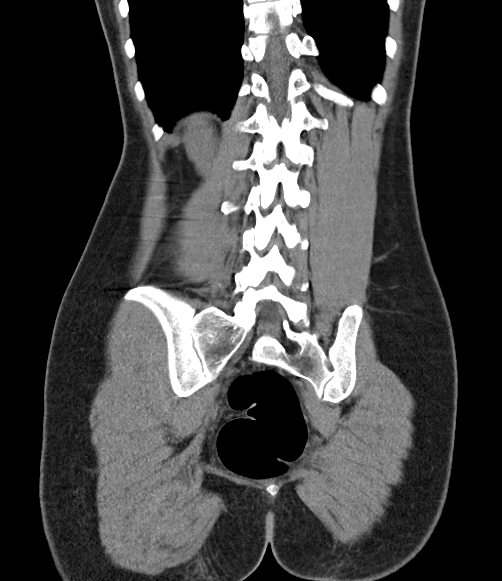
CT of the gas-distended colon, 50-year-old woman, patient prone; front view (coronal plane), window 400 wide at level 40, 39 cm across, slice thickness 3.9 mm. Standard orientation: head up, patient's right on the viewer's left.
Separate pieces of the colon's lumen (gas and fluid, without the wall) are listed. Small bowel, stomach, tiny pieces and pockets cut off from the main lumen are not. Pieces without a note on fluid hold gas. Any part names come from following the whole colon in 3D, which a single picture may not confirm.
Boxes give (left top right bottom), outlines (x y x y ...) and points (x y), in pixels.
Colon lumen: one piece.
| Part | Side | Place | Width |
| --- | --- | --- | --- |
| rectum near the sigmoid colon | near the midline | (218 373 305 477) | 4.2 cm |